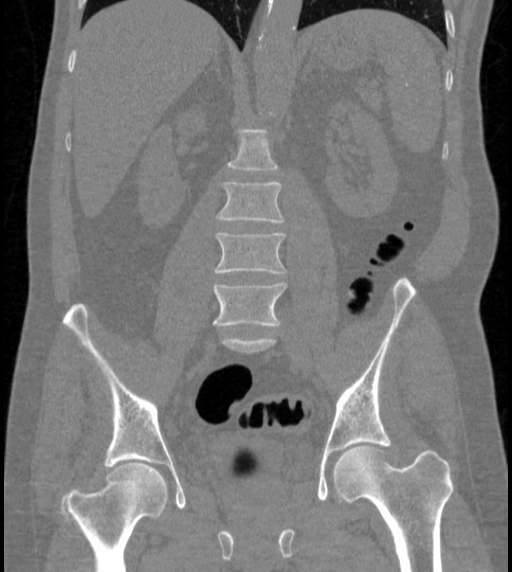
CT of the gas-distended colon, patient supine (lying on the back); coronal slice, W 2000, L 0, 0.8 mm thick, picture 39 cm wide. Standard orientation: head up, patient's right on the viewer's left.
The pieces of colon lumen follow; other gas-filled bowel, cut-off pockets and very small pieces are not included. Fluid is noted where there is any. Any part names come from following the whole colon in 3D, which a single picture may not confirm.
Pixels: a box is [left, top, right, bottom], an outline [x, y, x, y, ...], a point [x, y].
Colon lumen: 5 pieces.
1. Sigmoid colon, on the patient's right: outline [232, 365, 247, 369, 251, 384, 242, 397, 235, 398, 228, 406, 227, 417, 224, 421, 209, 422, 200, 415, 196, 407, 200, 389, 208, 376]; 2.6 cm wide.
2. Sigmoid colon, near the midline: [249, 404, 262, 426]; 0.9 cm wide.
3. Sigmoid colon, near the midline: outline [284, 399, 286, 399, 287, 406, 292, 412, 296, 408, 296, 405, 299, 401, 302, 416, 297, 423, 289, 423, 282, 425, 279, 422, 279, 419, 273, 413, 269, 413, 267, 405, 270, 405, 272, 403, 279, 405, 282, 403]; 1.1 cm wide.
4. Junction of the sigmoid and descending colon, on the patient's left: outline [363, 279, 370, 284, 369, 290, 366, 293, 367, 299, 360, 308, 354, 310, 349, 306, 349, 304, 355, 302, 357, 298, 357, 292, 351, 286, 356, 281]; 1.1 cm wide.
5. Descending colon, on the patient's left: outline [390, 235, 393, 235, 398, 238, 402, 245, 396, 250, 395, 254, 393, 254, 388, 259, 385, 260, 382, 259, 378, 252, 381, 244, 388, 243, 388, 236]; 1.1 cm wide.